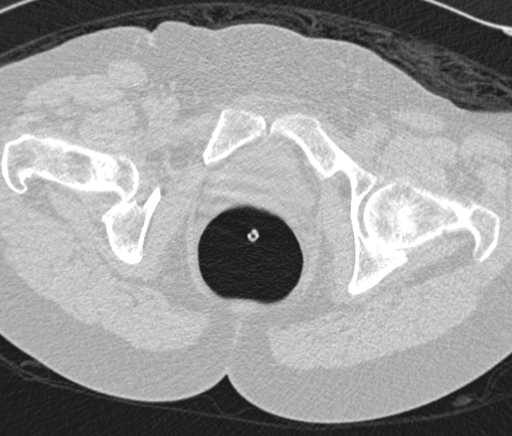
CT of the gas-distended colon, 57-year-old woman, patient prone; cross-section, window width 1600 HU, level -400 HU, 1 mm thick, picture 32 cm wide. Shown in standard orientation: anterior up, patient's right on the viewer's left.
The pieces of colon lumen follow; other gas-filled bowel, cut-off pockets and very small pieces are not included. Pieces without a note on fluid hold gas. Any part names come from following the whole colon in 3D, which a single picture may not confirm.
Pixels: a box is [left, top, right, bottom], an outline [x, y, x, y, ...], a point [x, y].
Level: about 15 cm below the iliac crests. One piece of colon lumen.
1. Rectum, across the midline: [199, 207, 302, 301]; 5.5 cm wide.